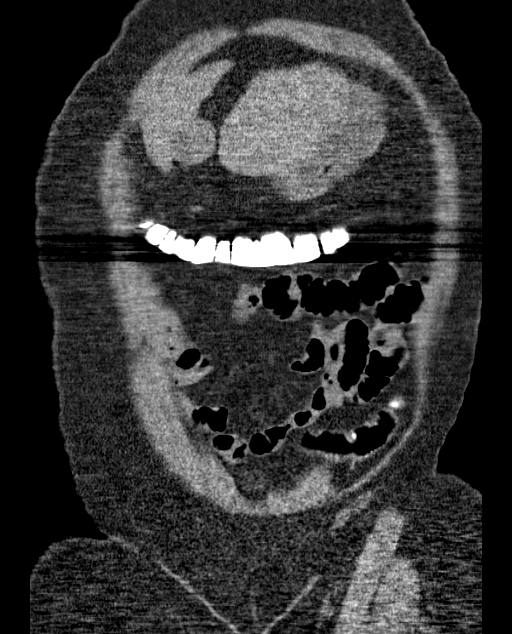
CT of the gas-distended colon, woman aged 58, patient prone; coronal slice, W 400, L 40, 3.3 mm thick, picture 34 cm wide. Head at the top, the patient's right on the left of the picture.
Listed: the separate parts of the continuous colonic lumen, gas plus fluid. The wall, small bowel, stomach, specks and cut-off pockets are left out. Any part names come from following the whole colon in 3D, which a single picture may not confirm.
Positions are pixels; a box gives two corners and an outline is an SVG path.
Colon lumen: 2 pieces.
Colon, across the midline, at outline M153 225H161L178 238L193 241L205 238L219 242L259 241L276 233L288 239L308 235L320 238L335 230L345 233L347 239L331 251L322 249L307 261L265 266L218 258L193 262L152 243L148 233Z: 1.9 cm wide, filled with fluid, tagged bright, near 1110 HU. Colon, on the patient's left, at outline M385 419L390 424L382 434V440L373 448L366 451L364 453L365 456L337 457L321 451L330 448L325 443H322L324 436L340 442L347 439L353 440V435L357 430L366 427L375 428L382 424Z: 1.5 cm wide, both gas and fluid.